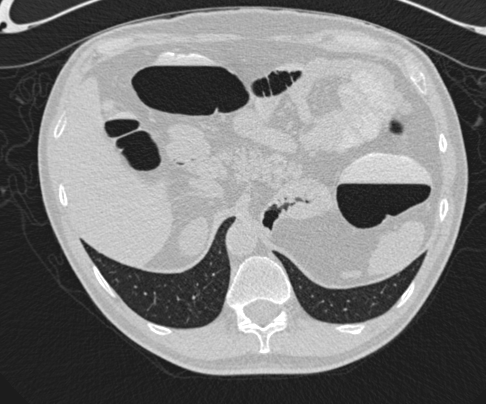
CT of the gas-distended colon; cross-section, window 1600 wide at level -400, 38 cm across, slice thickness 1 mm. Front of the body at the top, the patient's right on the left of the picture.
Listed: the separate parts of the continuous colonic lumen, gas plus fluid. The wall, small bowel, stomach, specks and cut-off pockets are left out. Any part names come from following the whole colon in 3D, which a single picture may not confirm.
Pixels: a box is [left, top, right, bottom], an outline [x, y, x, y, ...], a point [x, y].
Patient prone (lying on the front): fluid settles along the front wall.
Height: about 16 cm above the top of the iliac crests. 4 separate pieces of colon lumen.
1. Colon, on the patient's right: [105, 112, 138, 136]; 1.7 cm wide; about 30% fluid, near 100 HU, up to 8 mm deep, fluid at [107, 112, 135, 121].
2. Colon, on the patient's right: [117, 131, 159, 169]; 2.4 cm wide; gas-filled, no fluid.
3. Colon, on the patient's right: [132, 52, 248, 114]; 4.8 cm wide; about 15% fluid, near 130 HU, up to 12 mm deep, fluid at [151, 52, 219, 66].
4. Colon, on the patient's left: [337, 153, 430, 227]; 4.9 cm wide; about 45% fluid, near 140 HU, up to 27 mm deep, fluid at [338, 153, 430, 186].